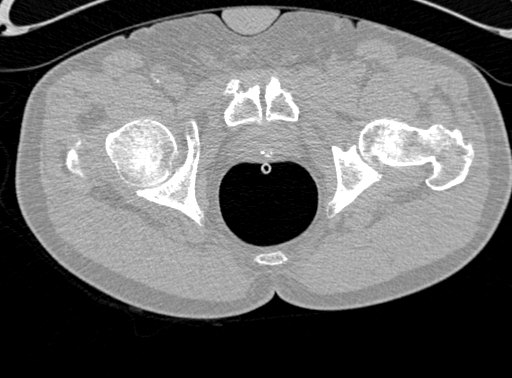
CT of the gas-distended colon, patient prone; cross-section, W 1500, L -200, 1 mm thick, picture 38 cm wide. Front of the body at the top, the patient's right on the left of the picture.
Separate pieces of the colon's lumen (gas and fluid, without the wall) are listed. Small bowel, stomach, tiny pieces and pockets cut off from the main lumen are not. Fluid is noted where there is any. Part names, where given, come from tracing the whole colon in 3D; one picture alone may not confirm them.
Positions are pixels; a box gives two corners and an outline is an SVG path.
Height: about 16 cm below the top of the iliac crests. One piece of colon lumen.
Rectum, near the midline, at x1=219 y1=162 x2=317 y2=245: 5.2 cm wide.